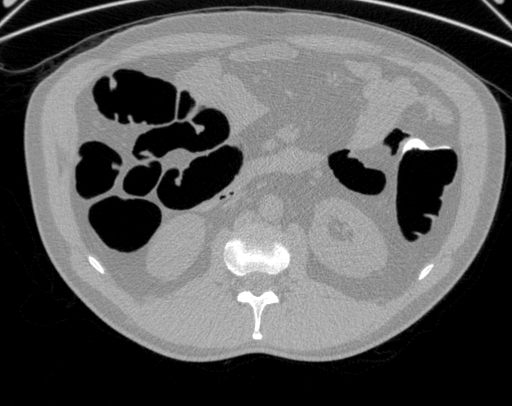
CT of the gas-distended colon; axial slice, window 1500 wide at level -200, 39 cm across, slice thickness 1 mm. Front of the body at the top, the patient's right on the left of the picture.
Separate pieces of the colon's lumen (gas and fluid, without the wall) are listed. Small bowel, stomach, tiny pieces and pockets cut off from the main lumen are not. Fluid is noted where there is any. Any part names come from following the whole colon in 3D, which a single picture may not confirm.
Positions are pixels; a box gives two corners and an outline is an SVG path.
Position: prone (lying on the front), as the fluid layers on the anterior side.
Height: about 11 cm above the top of the iliac crests. The open lumen of the colon shows in 5 places.
1. Transverse colon near the hepatic flexure, on the patient's right: x1=76 y1=142 x2=120 y2=197; 2.8 cm wide.
2. Ascending colon, on the patient's right: x1=89 y1=197 x2=160 y2=251; 3.7 cm wide.
3. Transverse colon, on the patient's right: x1=93 y1=70 x2=175 y2=123; 3.3 cm wide.
4. Transverse colon, on the patient's right: x1=178 y1=92 x2=193 y2=118; 0.9 cm wide.
5. Descending colon, on the patient's left: x1=397 y1=139 x2=456 y2=239; 3.7 cm wide; about 10% fluid, tagged bright, near 670 HU, fluid at x1=403 y1=139 x2=450 y2=153.